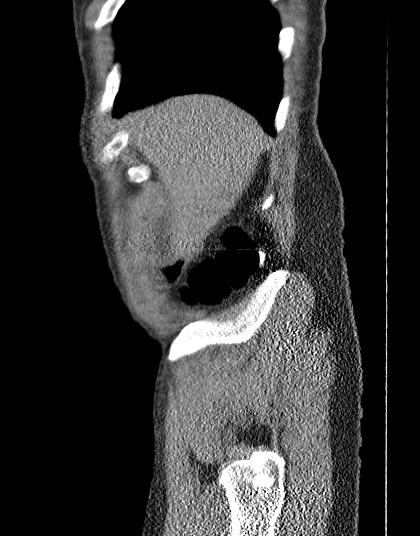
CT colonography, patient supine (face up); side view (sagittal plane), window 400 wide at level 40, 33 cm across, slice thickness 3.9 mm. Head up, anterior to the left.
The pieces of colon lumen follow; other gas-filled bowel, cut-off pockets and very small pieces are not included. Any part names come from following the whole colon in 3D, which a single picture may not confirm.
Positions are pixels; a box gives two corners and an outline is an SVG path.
The plane lies 13 cm right of the midline. The open lumen of the colon shows in 3 places.
1. Ascending colon: outline M210 259L228 288L225 293L220 292L218 298L211 301L200 299L191 286L192 272L198 270L201 265Z; 2.4 cm wide; filled with gas.
2. Ascending colon: outline M230 251H254L263 254L262 261L256 263L255 269L250 272H247L246 270L243 272L245 276L241 284L238 286L232 283L218 263L219 254Z; 2.0 cm wide; about 5% fluid, contrast-tagged, about 560 HU, up to 5 mm deep, fluid at x1=257 y1=252 x2=263 y2=263.
3. Ascending colon near the hepatic flexure: x1=226 y1=234 x2=253 y2=247; 1.1 cm wide; gas only.